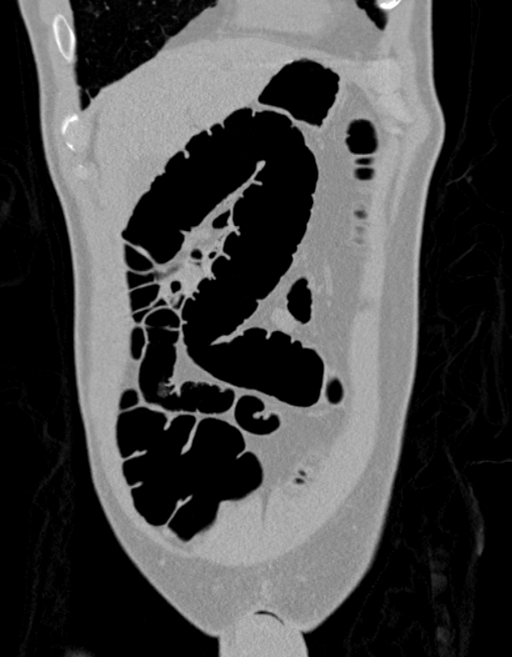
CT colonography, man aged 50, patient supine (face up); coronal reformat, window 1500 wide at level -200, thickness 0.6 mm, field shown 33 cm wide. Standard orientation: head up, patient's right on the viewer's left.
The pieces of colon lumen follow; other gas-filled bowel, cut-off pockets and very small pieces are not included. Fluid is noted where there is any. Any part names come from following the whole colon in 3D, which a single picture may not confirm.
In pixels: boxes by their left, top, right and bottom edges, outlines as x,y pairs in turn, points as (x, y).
The open lumen of the colon shows in 6 places.
1. Cecum, on the patient's right: outline (139,407,162,413,164,431,174,418,194,417,180,455,191,449,199,423,205,418,215,418,236,428,244,446,235,459,247,452,256,458,261,470,259,484,240,497,220,500,213,519,189,539,179,536,169,523,179,508,192,499,192,494,178,498,163,524,151,524,135,506,132,494,133,488,143,482,129,484,123,467,124,462,148,451,136,449,123,456,118,444,119,416); 3.7 cm wide.
2. Ascending colon near the cecum, on the patient's right: (l=120, t=391, r=136, b=407); 0.9 cm wide.
3. Transverse colon running into the hepatic flexure, across the midline: outline (241,109,250,109,252,117,263,111,287,117,313,156,317,178,288,268,255,300,247,318,209,345,229,343,250,329,264,330,266,340,279,331,290,343,298,341,322,362,319,394,310,405,219,379,193,359,184,340,186,301,196,300,202,280,217,278,212,266,218,257,231,259,225,241,232,232,241,234,234,207,248,187,263,184,255,177,264,159,198,224,178,230,179,249,163,263,122,234,172,157,182,152,188,159,193,136,203,131,211,136,215,125,224,129,227,117); 4.3 cm wide.
4. Ascending colon near the hepatic flexure, on the patient's right: outline (126,246,131,247,138,254,149,261,151,264,150,268,141,270,131,268,126,259); 1.0 cm wide.
5. Transverse colon, on the patient's left: (l=328, t=380, r=341, b=401); 0.9 cm wide.
6. Left colic (splenic) flexure running into the transverse colon, on the patient's left: (l=347, t=120, r=375, b=153); 1.6 cm wide.